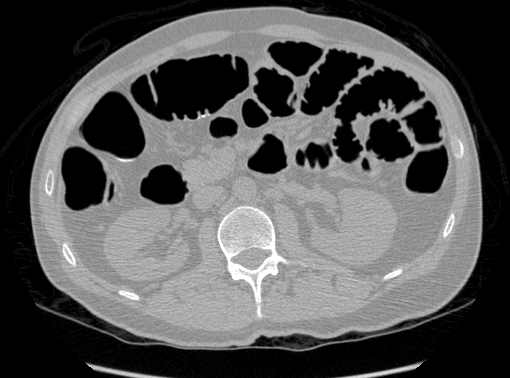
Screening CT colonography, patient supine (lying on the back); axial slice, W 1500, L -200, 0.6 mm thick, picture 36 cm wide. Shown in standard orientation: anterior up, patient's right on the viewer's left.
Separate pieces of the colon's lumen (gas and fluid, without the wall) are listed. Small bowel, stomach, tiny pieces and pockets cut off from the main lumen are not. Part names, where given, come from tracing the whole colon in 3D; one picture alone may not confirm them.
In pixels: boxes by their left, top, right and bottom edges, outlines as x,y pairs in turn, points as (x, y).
The slice lies about 9 cm above the iliac crests. Colon lumen: 4 pieces.
Hepatic flexure running into the ascending colon, on the patient's right, at (l=62, t=147, r=105, b=209): 2.8 cm wide, no fluid. Transverse colon, on the patient's right, at (l=82, t=92, r=144, b=157): 3.5 cm wide, no fluid. Transverse colon, on the patient's right, at (l=131, t=55, r=247, b=120): 3.8 cm wide, filled with gas. Descending colon, on the patient's left, at (l=406, t=146, r=447, b=192): 2.5 cm wide, filled with gas.
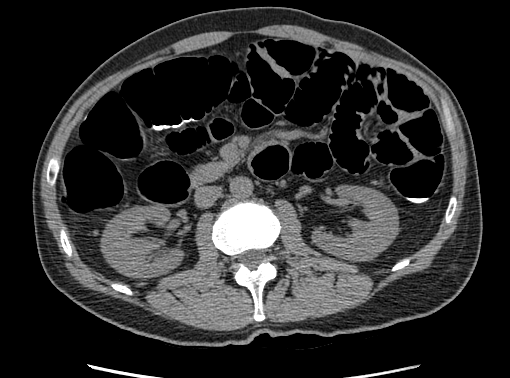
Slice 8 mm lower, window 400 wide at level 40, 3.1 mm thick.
Colon lumen: 4 pieces.
Ascending colon near the hepatic flexure, on the patient's right, at (l=64, t=148, r=122, b=210): 3.2 cm wide, filled with gas. Transverse colon, on the patient's right, at (l=82, t=94, r=138, b=156): 3.3 cm wide, filled with gas. Transverse colon, on the patient's right, at (l=123, t=57, r=230, b=129): 3.8 cm wide, a little fluid, tagged (560 HU), up to 5 mm deep, fluid at (l=152, t=123, r=175, b=129). Descending colon, on the patient's left, at (l=391, t=162, r=440, b=196): 2.2 cm wide, gas-filled; some tagged residue lies along the wall.
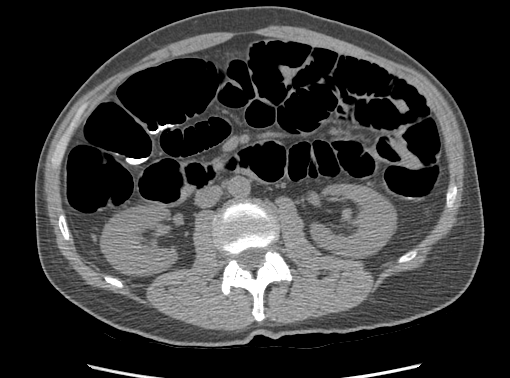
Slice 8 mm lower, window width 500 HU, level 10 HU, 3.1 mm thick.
Colon lumen: 4 pieces.
Ascending colon near the hepatic flexure, on the patient's right, at (l=68, t=147, r=132, b=211): 2.9 cm wide, no fluid. Transverse colon, on the patient's right, at outline (102,104,113,104,141,128,150,142,145,160,131,163,127,161,125,153,106,148,87,137,85,132,87,121): 2.9 cm wide, 5% of it is fluid, tagged (1280 HU), up to 6 mm deep, fluid at (l=126, t=155, r=146, b=163). Transverse colon, on the patient's right, at outline (188,59,201,60,207,76,209,64,212,64,217,85,214,93,199,112,189,115,184,111,184,120,152,133,148,122,125,105,118,90,140,72): 4.0 cm wide, under 5% fluid, contrast-tagged, about 560 HU, fluid at (l=158, t=122, r=172, b=130). Descending colon, on the patient's left, at (l=385, t=167, r=436, b=195): 1.7 cm wide, no fluid.